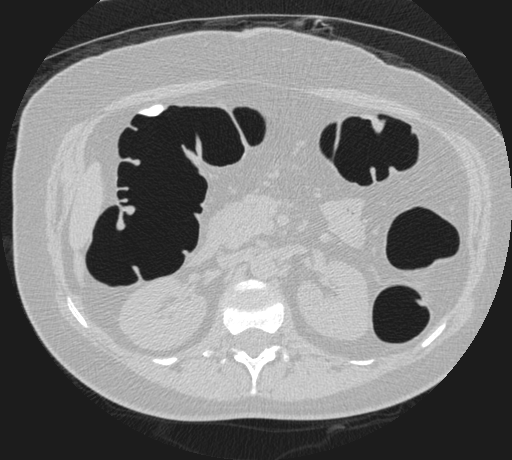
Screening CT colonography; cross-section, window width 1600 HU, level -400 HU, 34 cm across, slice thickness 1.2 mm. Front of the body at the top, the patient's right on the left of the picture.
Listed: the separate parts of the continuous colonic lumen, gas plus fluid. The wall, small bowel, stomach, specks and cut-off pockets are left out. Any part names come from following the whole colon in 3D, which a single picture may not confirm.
In pixels: boxes by their left, top, right and bottom edges, outlines as x,y pairs in turn, points as (x, y).
Position: prone (face down), as the fluid layers on the front side.
Level: about 10 cm above the top of the iliac crests. 6 separate pieces of colon lumen.
Stretch from the transverse colon to the ascending colon, on the patient's right, at outline (156,104,164,111,170,106,223,110,243,151,234,162,217,165,203,158,197,133,195,151,180,144,206,183,201,210,192,213,196,243,181,250,183,261,171,273,145,279,132,264,135,281,110,285,90,272,87,252,108,208,118,209,117,231,126,227,124,213,136,210,121,203,127,197,118,197,130,188,118,186,118,168,141,160,122,157,119,139,127,128,138,130,131,122,139,111): 4.7 cm wide, under 5% fluid, contrast-tagged, about 690 HU, up to 9 mm deep, fluid at (l=139, t=104, r=163, b=116). Transverse colon, near the midline, at (l=233, t=108, r=264, b=145): 1.5 cm wide, gas-filled, no fluid. Transverse colon, on the patient's left, at (l=320, t=124, r=335, b=157): 0.9 cm wide, gas-filled, no fluid. Transverse colon, on the patient's left, at (l=334, t=115, r=417, b=184): 2.8 cm wide, gas-filled, no fluid. Descending colon near the left colic (splenic) flexure, on the patient's left, at (l=373, t=286, r=428, b=342): 3.1 cm wide, filled with gas. Left colic (splenic) flexure running into the transverse colon, on the patient's left, at (l=386, t=207, r=458, b=268): 3.7 cm wide, gas-filled, no fluid.